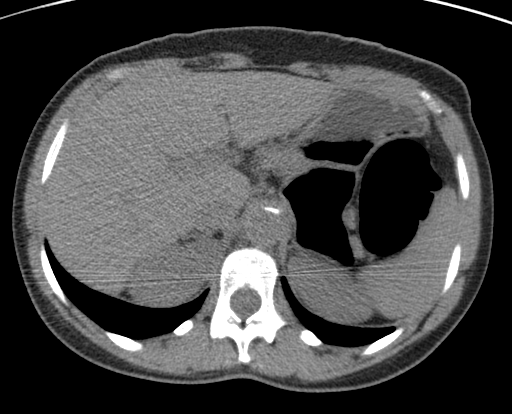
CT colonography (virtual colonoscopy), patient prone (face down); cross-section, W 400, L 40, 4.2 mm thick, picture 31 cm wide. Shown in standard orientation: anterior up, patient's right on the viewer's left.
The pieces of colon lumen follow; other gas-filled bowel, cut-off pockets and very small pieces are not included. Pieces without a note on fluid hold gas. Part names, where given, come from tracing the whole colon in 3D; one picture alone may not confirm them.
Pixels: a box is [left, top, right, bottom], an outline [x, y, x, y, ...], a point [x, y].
The slice lies about 13 cm above the top of the iliac crests. Colon lumen: one piece.
| Part | Side | Place | Width |
| --- | --- | --- | --- |
| left colic (splenic) flexure | on the patient's left | [361, 142, 439, 252] | 3.8 cm |